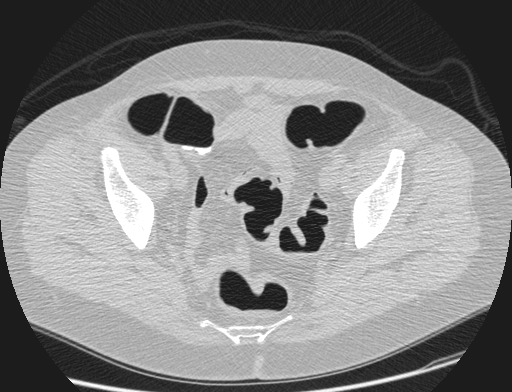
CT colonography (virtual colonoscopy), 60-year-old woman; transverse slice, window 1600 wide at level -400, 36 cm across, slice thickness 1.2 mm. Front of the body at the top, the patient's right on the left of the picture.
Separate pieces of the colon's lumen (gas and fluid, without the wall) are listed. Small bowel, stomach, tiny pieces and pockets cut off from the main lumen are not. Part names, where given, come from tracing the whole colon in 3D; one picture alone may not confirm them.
In pixels: boxes by their left, top, right and bottom edges, outlines as x,y pairs in turn, points as (x, y).
Patient supine (lying on the back): fluid settles along the posterior wall.
Level: about 11 cm below the iliac crests. Colon lumen: 7 pieces.
Cecum, on the patient's right, at (l=128, t=94, r=171, b=134): 2.4 cm wide, filled with gas. Cecum, on the patient's right, at (l=164, t=97, r=213, b=153): 3.0 cm wide, about 10% fluid, tagged bright, near 500 HU, fluid at (l=176, t=143, r=211, b=153). Rectosigmoid region, near the midline, at outline (225,272,236,273,257,297,263,293,267,284,276,284,282,287,286,294,285,305,280,309,242,309,226,303,221,296,220,286,224,282,221,281,221,278): 1.9 cm wide, filled with gas. Sigmoid colon, near the midline, at outline (254,178,258,178,261,182,269,181,268,188,271,191,276,188,281,194,280,212,271,219,273,220,272,223,262,228,262,233,267,235,262,239,249,232,244,219,245,214,254,211,255,207,244,200,236,200,234,195,240,186): 1.9 cm wide, gas-filled, no fluid. Sigmoid colon, on the patient's left, at outline (308,211,313,211,311,212,325,216,327,220,326,223,319,225,324,236,318,248,309,251,302,249,284,250,280,246,280,242,282,241,280,240,280,235,285,227,289,229,290,233,301,247,306,245,306,237,298,225,298,220,301,217,305,218): 1.3 cm wide, gas only. Sigmoid colon, on the patient's left, at (l=286, t=101, r=363, b=147): 2.2 cm wide, no fluid. Sigmoid colon, on the patient's left, at (l=310, t=199, r=326, b=208): 0.5 cm wide, filled with gas.